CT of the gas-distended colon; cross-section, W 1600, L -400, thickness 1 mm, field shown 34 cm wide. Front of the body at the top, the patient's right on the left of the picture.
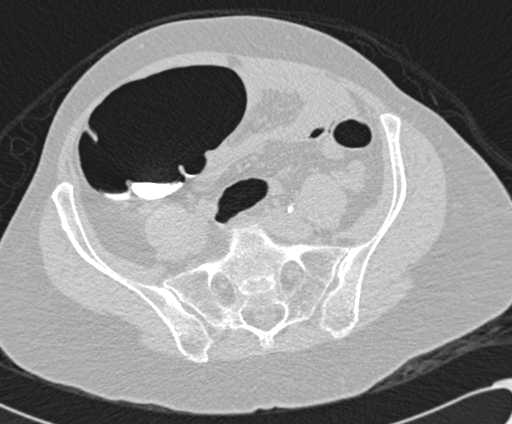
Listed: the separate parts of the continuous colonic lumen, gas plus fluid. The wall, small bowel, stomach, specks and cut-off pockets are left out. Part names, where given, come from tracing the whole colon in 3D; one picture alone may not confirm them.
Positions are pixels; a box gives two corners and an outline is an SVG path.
Position: supine, as the fluid layers on the back side.
Height: about 5 cm below the top of the iliac crests. Colon lumen: 3 pieces.
| Part | Side | Place | Width | Content |
| --- | --- | --- | --- | --- |
| stretch from the ascending colon to the cecum | on the patient's right | x1=79 y1=66 x2=245 y2=200 | 6.4 cm | about 5% fluid, tagged (2190 HU), up to 14 mm deep, fluid at x1=132 y1=180 x2=180 y2=200 and x1=105 y1=191 x2=128 y2=199 |
| sigmoid colon | near the midline | outline M249 179L265 182V194L252 205L239 210L225 221L217 220L216 215L219 212V202L225 190L240 181Z | 1.8 cm | gas only |
| sigmoid colon | on the patient's left | x1=334 y1=120 x2=370 y2=146 | 1.7 cm | no fluid |
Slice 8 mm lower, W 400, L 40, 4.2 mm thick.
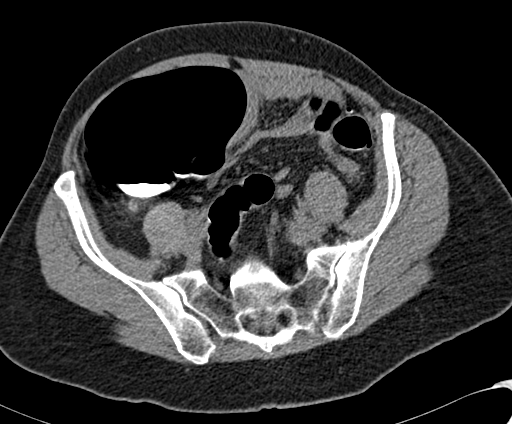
4 separate pieces of colon lumen.
| Part | Side | Place | Width | Content |
| --- | --- | --- | --- | --- |
| stretch from the ascending colon to the cecum | on the patient's right | x1=86 y1=68 x2=244 y2=196 | 6.3 cm | fluid fills about 5%, tagged bright, near 1850 HU, up to 11 mm deep, fluid at x1=114 y1=181 x2=169 y2=196 |
| sigmoid colon | near the midline | outline M234 187H237L241 192L247 207L245 209L238 206L236 208V225L228 236L227 241L223 244V248L219 249L216 244L211 242L210 229L215 225L209 215L213 205Z | 1.7 cm | gas only |
| sigmoid colon | near the midline | x1=245 y1=175 x2=272 y2=203 | 1.7 cm | gas-filled, no fluid |
| sigmoid colon | on the patient's left | x1=334 y1=118 x2=369 y2=146 | 1.9 cm | gas-filled, no fluid |
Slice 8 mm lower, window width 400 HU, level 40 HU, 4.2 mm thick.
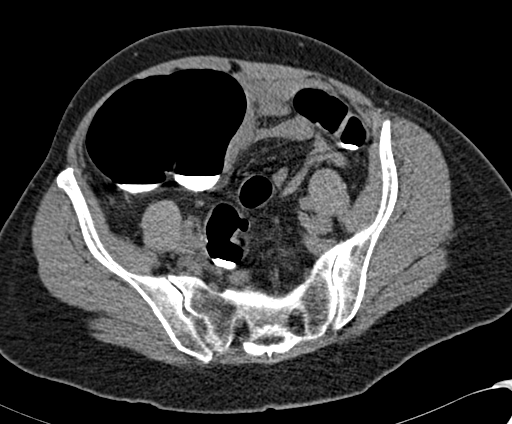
The open lumen of the colon shows in 5 places.
| Part | Side | Place | Width | Content |
| --- | --- | --- | --- | --- |
| cecum near the ascending colon | on the patient's right | x1=87 y1=71 x2=245 y2=191 | 5.7 cm | about 5% fluid, tagged (1050 HU), up to 12 mm deep, fluid at x1=176 y1=172 x2=219 y2=189 and x1=117 y1=182 x2=158 y2=191 |
| sigmoid colon | near the midline | outline M221 206L232 209L241 221H246L244 228L236 225L226 239L240 250L239 257L229 267L216 264L212 260L208 249L209 237L207 228L215 210Z | 1.7 cm | fluid fills about 10%, contrast-tagged, about 1110 HU, up to 8 mm deep, fluid at x1=212 y1=256 x2=234 y2=267 |
| sigmoid colon | near the midline | x1=242 y1=177 x2=270 y2=206 | 1.6 cm | gas only |
| sigmoid colon | on the patient's left | outline M306 90L320 91L327 97L334 98L345 107V112L335 128L331 130L319 120L310 118L298 109L295 99L299 93Z | 1.8 cm | no fluid |
| sigmoid colon | on the patient's left | x1=343 y1=118 x2=363 y2=145 | 1.1 cm | no fluid |